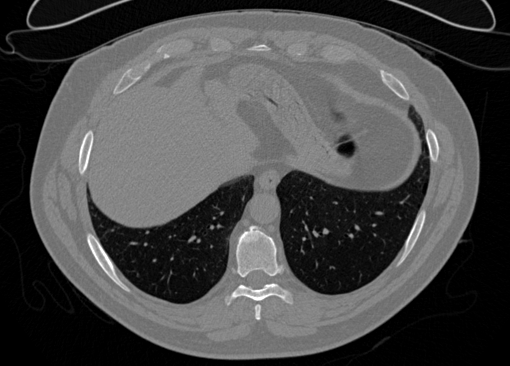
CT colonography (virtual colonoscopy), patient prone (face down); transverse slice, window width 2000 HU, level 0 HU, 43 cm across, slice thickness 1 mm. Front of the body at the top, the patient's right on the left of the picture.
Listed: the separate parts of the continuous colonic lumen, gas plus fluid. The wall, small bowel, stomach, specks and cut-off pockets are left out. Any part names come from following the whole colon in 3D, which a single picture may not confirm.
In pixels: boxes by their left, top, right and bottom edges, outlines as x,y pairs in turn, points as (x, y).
Level: about 23 cm above the top of the iliac crests. Colon lumen: one piece.
Splenic flexure, on the patient's left, at (l=338, t=142, r=353, b=154): 0.9 cm wide, gas-filled, no fluid.